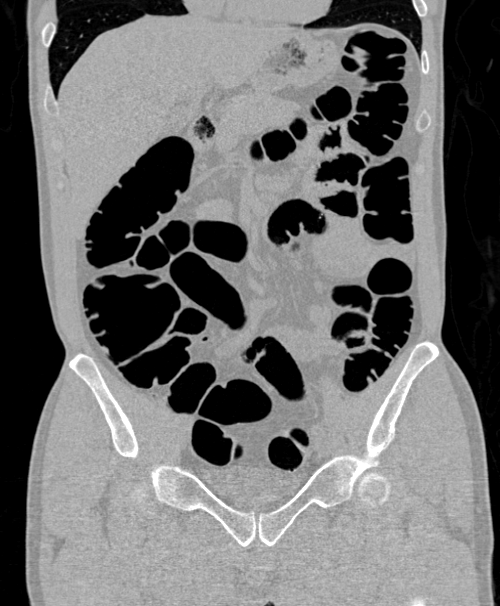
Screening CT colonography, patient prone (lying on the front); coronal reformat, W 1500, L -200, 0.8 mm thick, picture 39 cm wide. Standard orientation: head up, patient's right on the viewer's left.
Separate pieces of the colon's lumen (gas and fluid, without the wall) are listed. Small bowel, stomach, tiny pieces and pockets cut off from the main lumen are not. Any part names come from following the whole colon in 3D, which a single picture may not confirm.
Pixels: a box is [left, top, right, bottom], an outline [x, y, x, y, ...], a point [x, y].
Colon lumen: 18 pieces.
Upper cecum or lowest ascending colon, on the patient's right, at outline [140, 274, 157, 277, 143, 285, 147, 289, 169, 285, 178, 297, 179, 307, 156, 339, 115, 363, 109, 348, 97, 339, 106, 330, 91, 330, 90, 321, 99, 313, 87, 316, 84, 292, 89, 285, 102, 290, 106, 285, 98, 278, 106, 275, 122, 278]: 4.8 cm wide, no fluid. Transverse colon near the right colic (hepatic) flexure, on the patient's right, at outline [172, 136, 183, 139, 192, 148, 186, 188, 174, 190, 174, 204, 168, 211, 157, 210, 153, 223, 146, 228, 140, 225, 140, 232, 130, 230, 124, 234, 125, 239, 139, 236, 132, 255, 101, 267, 92, 264, 87, 256, 92, 248, 86, 246, 93, 243, 86, 239, 92, 216, 103, 213, 98, 208, 113, 187, 122, 187, 121, 177, 152, 146]: 3.9 cm wide, gas-filled, no fluid. Cecum, on the patient's right, at outline [174, 337, 186, 338, 189, 341, 189, 344, 183, 348, 188, 354, 188, 359, 167, 382, 159, 383, 158, 377, 155, 376, 149, 387, 138, 386, 129, 381, 120, 371, 119, 367, 146, 352, 162, 347]: 2.4 cm wide, filled with gas. Transverse colon, on the patient's right, at outline [171, 221, 180, 221, 188, 226, 189, 239, 187, 245, 176, 253, 169, 251, 167, 262, 161, 266, 149, 269, 139, 265, 137, 256, 148, 237, 154, 235, 166, 247, 159, 233]: 2.1 cm wide, filled with gas. Sigmoid colon, on the patient's right, at [192, 420, 231, 465]: 2.3 cm wide, gas-filled, no fluid. Sigmoid colon, near the midline, at [199, 380, 270, 424]: 3.2 cm wide, gas only. Transverse colon, near the midline, at [251, 142, 261, 158]: 0.8 cm wide, no fluid. Transverse colon, on the patient's left, at [262, 130, 295, 160]: 2.0 cm wide, filled with gas. Sigmoid colon, on the patient's left, at [269, 437, 301, 470]: 2.2 cm wide, gas only. Transverse colon, on the patient's left, at [290, 119, 305, 138]: 1.1 cm wide, no fluid. Sigmoid colon, on the patient's left, at [291, 429, 307, 444]: 0.8 cm wide, gas-filled, no fluid. Transverse colon near the left colic (splenic) flexure, on the patient's left, at [316, 87, 350, 120]: 2.2 cm wide, filled with gas. Left colic (splenic) flexure, on the patient's left, at [342, 56, 358, 71]: 0.9 cm wide, no fluid. Sigmoid colon near the descending colon, on the patient's left, at outline [369, 350, 381, 352, 390, 359, 386, 368, 379, 376, 374, 368, 370, 368, 369, 372, 375, 380, 367, 375, 365, 377, 367, 384, 363, 388, 359, 390, 348, 389, 343, 380, 346, 360, 351, 361, 355, 359, 350, 355, 351, 354, 361, 354]: 1.8 cm wide, gas only. Descending colon running into the left colic (splenic) flexure, on the patient's left, at outline [366, 32, 373, 32, 386, 39, 396, 38, 404, 43, 405, 50, 403, 52, 391, 52, 385, 56, 387, 59, 396, 56, 403, 57, 403, 65, 396, 68, 403, 71, 399, 79, 370, 81, 361, 74, 368, 68, 366, 62, 370, 58, 367, 56, 370, 53, 355, 44, 350, 45, 351, 52, 345, 48, 352, 37]: 1.9 cm wide, filled with gas. Descending colon near the left colic (splenic) flexure, on the patient's left, at outline [388, 83, 396, 83, 403, 88, 406, 101, 397, 104, 407, 106, 407, 112, 403, 122, 394, 119, 391, 121, 401, 126, 400, 133, 395, 139, 383, 133, 381, 135, 392, 141, 392, 144, 387, 152, 376, 155, 351, 136, 348, 123, 352, 121, 358, 125, 359, 122, 354, 118, 356, 115, 370, 115, 366, 110, 357, 111, 359, 98, 365, 96, 362, 93, 376, 92, 382, 84]: 2.3 cm wide, gas only. Descending colon, on the patient's left, at [362, 158, 412, 242]: 3.0 cm wide, filled with gas. Sigmoid-descending junction, on the patient's left, at [372, 297, 412, 356]: 2.7 cm wide, gas only.